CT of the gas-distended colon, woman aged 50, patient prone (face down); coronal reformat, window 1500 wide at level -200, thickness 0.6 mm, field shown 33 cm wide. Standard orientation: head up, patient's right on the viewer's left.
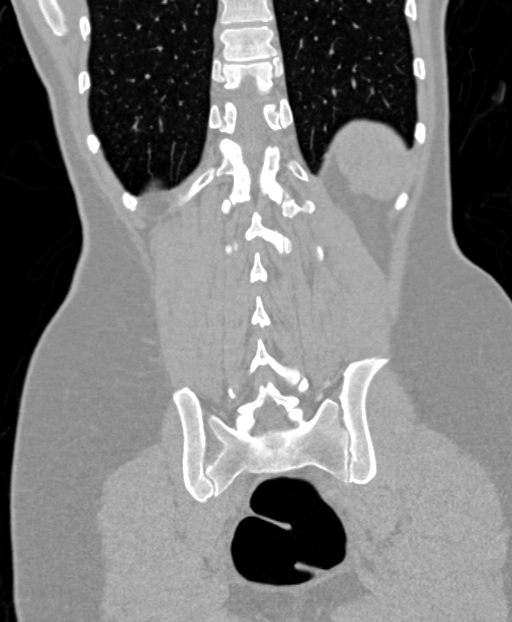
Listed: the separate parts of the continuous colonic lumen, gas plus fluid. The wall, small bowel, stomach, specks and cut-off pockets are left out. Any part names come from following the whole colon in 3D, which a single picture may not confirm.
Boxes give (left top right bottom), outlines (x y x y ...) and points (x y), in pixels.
The open lumen of the colon shows in one place.
| Part | Place | Width | Content |
| --- | --- | --- | --- |
| rectum near the sigmoid colon | (231 478 345 584) | 3.8 cm | filled with gas |